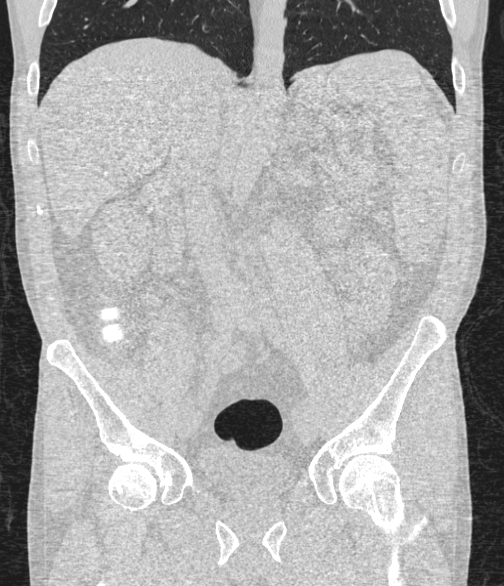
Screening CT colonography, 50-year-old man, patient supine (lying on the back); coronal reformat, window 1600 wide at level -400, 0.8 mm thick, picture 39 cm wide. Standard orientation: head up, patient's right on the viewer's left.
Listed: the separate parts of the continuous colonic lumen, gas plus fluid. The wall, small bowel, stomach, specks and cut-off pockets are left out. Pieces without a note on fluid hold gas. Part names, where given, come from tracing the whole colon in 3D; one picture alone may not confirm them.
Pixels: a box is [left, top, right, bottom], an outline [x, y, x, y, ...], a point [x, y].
3 separate pieces of colon lumen.
1. Colonic loop, on the patient's right: [101, 307, 118, 320]; 0.9 cm wide; fluid-filled, almost no gas, tagged (690 HU).
2. Colonic loop, on the patient's right: [103, 324, 121, 341]; 1.2 cm wide; filled with fluid, tagged bright, near 730 HU.
3. Colonic loop, near the midline: [215, 400, 281, 449]; 3.7 cm wide.